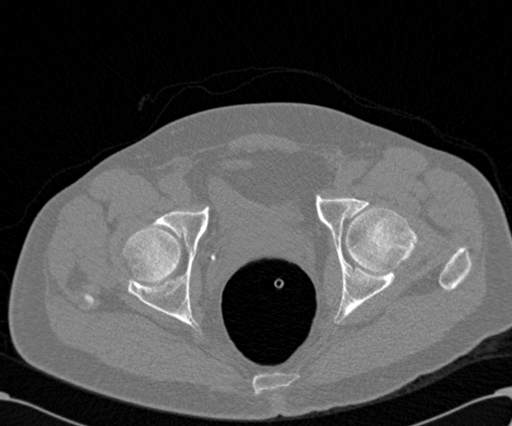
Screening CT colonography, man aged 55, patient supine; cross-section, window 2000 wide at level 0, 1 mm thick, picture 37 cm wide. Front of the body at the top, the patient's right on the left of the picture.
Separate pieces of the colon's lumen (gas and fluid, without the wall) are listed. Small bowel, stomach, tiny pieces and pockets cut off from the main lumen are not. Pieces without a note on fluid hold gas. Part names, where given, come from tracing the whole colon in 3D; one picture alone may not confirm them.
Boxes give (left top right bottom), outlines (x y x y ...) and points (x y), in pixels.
The slice lies about 15 cm below the top of the iliac crests. The open lumen of the colon shows in one place.
1. Rectum, near the midline: (222 260 315 364); 6.6 cm wide.
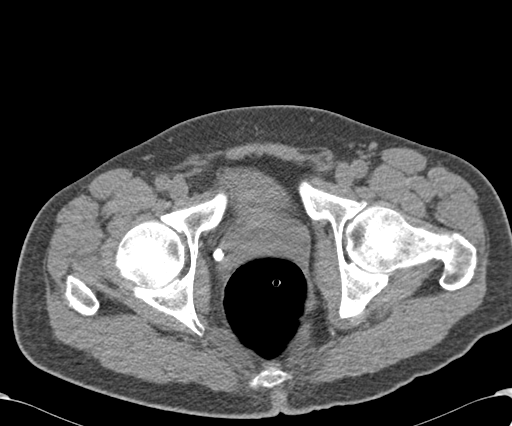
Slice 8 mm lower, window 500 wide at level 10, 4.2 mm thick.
One piece of colon lumen.
1. Rectum, near the midline: (225 261 304 355); 5.2 cm wide.
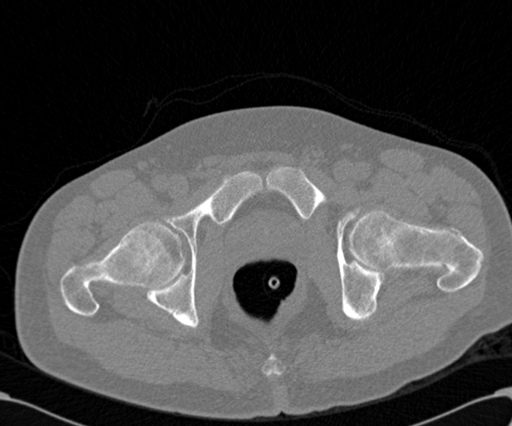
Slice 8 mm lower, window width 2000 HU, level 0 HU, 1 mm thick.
The open lumen of the colon shows in one place.
1. Rectum, near the midline: (234 261 296 318); 3.4 cm wide.